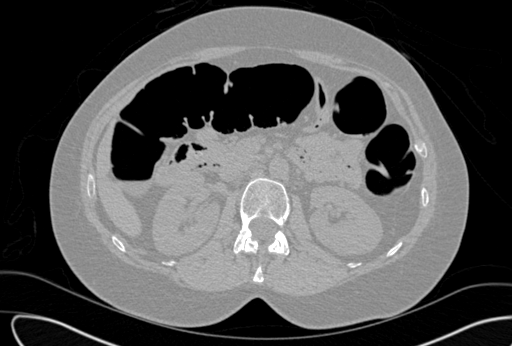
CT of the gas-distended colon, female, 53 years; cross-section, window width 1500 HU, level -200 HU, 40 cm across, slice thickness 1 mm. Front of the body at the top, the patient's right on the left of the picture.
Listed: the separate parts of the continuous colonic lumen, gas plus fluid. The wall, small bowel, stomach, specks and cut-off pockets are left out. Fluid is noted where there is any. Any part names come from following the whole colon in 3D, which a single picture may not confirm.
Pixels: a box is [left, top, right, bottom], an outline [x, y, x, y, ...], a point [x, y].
The fluid lies against the back wall of the bowel, so the patient is supine (face up).
The slice lies about 8 cm above the top of the iliac crests. Colon lumen: 3 pieces.
| Part | Side | Place | Width | Content |
| --- | --- | --- | --- | --- |
| transverse colon running into the right colic (hepatic) flexure | across the midline | outline [201, 63, 225, 73, 225, 95, 233, 86, 229, 76, 237, 69, 268, 64, 299, 66, 312, 79, 312, 95, 292, 121, 281, 121, 277, 115, 276, 124, 265, 127, 255, 125, 250, 113, 249, 127, 234, 127, 226, 133, 213, 127, 212, 109, 207, 121, 204, 115, 200, 116, 203, 125, 198, 128, 191, 127, 183, 116, 181, 124, 186, 132, 179, 137, 158, 138, 164, 147, 153, 164, 147, 187, 138, 195, 123, 191, 111, 159, 116, 125, 119, 122, 144, 134, 122, 118, 121, 111, 154, 79, 183, 67, 190, 67, 195, 75, 195, 65] | 4.2 cm | a little fluid, untagged (20 HU), up to 13 mm deep, fluid at [118, 179, 148, 195] |
| transverse colon | on the patient's left | [333, 77, 385, 133] | 3.5 cm | gas |
| descending colon | on the patient's left | [366, 124, 414, 194] | 2.6 cm | gas |